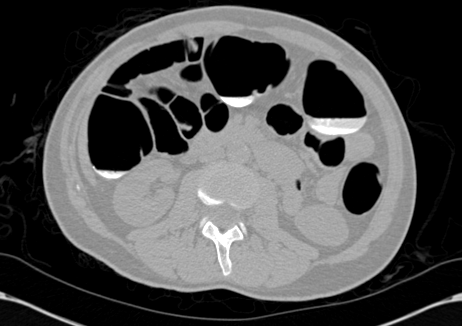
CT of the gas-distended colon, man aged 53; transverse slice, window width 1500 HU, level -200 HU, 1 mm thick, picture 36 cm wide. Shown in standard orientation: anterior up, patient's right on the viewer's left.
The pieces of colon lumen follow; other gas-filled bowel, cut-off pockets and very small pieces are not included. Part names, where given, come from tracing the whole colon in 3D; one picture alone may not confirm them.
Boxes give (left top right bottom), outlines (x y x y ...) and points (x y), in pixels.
The fluid lies against the back wall of the bowel, so the patient is supine.
Height: about 6 cm above the top of the iliac crests. Colon lumen: 4 pieces.
Ascending colon, on the patient's right, at (88 95 152 178): 4.5 cm wide, 5% of it is fluid, tagged bright, near 510 HU, up to 9 mm deep, fluid at (95 168 127 178). Transverse colon, near the midline, at (204 36 288 108): 4.7 cm wide, 10% of it is fluid, tagged (860 HU), up to 16 mm deep, fluid at (222 89 257 108). Transverse colon, on the patient's left, at (303 61 365 135): 4.4 cm wide, 25% of it is fluid, tagged (460 HU), up to 16 mm deep, fluid at (309 115 365 135). Descending colon, on the patient's left, at (343 163 380 213): 2.7 cm wide, no fluid.